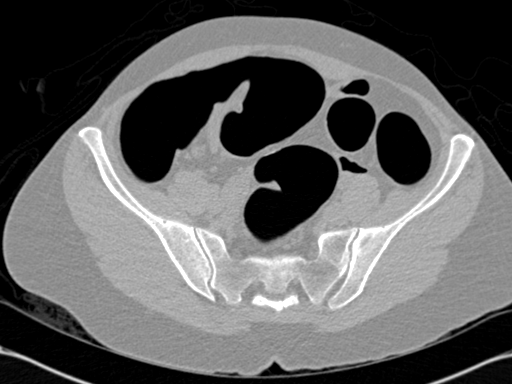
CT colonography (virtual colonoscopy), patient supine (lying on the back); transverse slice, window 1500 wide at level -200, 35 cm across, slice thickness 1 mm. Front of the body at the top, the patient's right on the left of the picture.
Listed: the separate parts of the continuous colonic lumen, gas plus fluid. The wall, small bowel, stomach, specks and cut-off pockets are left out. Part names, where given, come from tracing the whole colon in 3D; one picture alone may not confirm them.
Boxes give (left top right bottom), outlines (x y x y ...) and points (x y), in pixels.
Level: about 6 cm below the top of the iliac crests. Colon lumen: 4 pieces.
Stretch from the ascending colon to the cecum, across the midline, at outline (246 57 299 62 315 71 323 82 324 95 314 115 291 134 249 155 229 151 221 141 222 124 229 113 243 111 251 83 247 78 226 99 212 104 195 135 184 147 174 150 161 178 147 181 135 174 125 160 120 138 122 120 130 105 157 82): 4.8 cm wide, gas only. Sigmoid colon near the rectum, near the midline, at (245 145 337 239): 3.9 cm wide, gas only. Sigmoid colon, on the patient's left, at (327 98 374 150): 3.1 cm wide, gas-filled, no fluid. Junction of the sigmoid and descending colon, on the patient's left, at (377 112 430 183): 3.5 cm wide, filled with gas.
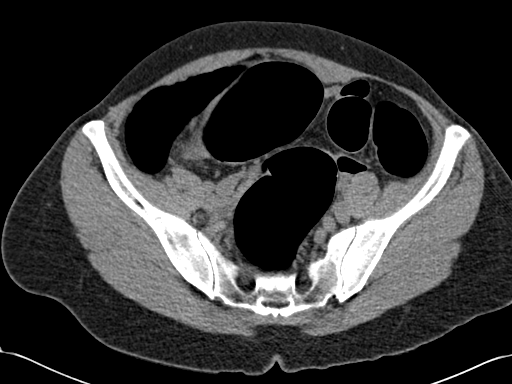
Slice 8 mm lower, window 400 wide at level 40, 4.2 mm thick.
The open lumen of the colon shows in 5 places.
Ascending colon, on the patient's right, at outline (223 69 237 69 237 72 204 104 184 114 169 137 160 165 151 170 140 166 130 150 127 136 127 125 137 106 153 92 176 89 190 80): 3.0 cm wide, gas-filled, no fluid. Cecum near the ascending colon, across the midline, at (208 63 321 160): 4.9 cm wide, no fluid. Rectosigmoid region, near the midline, at (235 148 335 264): 4.8 cm wide, no fluid. Sigmoid colon, on the patient's left, at (328 98 368 149): 2.7 cm wide, filled with gas. Junction of the sigmoid and descending colon, on the patient's left, at (374 105 425 173): 3.1 cm wide, gas only.
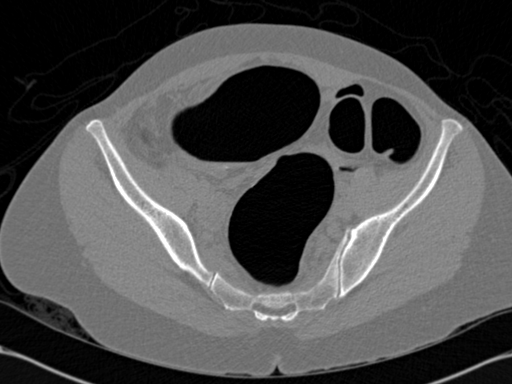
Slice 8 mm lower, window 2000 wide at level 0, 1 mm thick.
4 separate pieces of colon lumen.
Cecum near the ascending colon, near the midline, at outline (262 66 291 69 311 79 319 94 316 112 295 140 249 160 246 165 214 175 205 159 190 153 175 139 174 121 181 113 203 103 232 76): 5.8 cm wide, about 5% fluid, untagged (50 HU), up to 11 mm deep, fluid at (205 160 248 175). Rectosigmoid region, near the midline, at (229 153 333 284): 5.3 cm wide, filled with gas. Sigmoid colon, on the patient's left, at (329 98 364 152): 2.3 cm wide, no fluid. Sigmoid colon near the descending colon, on the patient's left, at (372 98 419 161): 2.8 cm wide, gas-filled, no fluid.